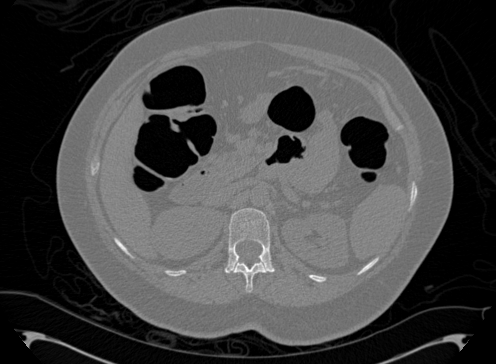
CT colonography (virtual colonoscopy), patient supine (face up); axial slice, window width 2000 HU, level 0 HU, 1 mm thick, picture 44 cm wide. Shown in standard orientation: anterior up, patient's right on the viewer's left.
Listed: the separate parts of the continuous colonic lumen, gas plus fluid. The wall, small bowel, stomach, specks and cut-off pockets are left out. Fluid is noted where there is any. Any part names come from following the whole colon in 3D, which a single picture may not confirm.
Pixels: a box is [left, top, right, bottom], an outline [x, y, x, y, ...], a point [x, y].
Height: about 11 cm above the top of the iliac crests. The open lumen of the colon shows in 6 places.
Ascending colon near the right colic (hepatic) flexure, on the patient's right, at outline [137, 166, 160, 179, 163, 183, 153, 190, 142, 189, 136, 184, 134, 180, 134, 169]: 1.5 cm wide. Right colic (hepatic) flexure running into the ascending colon, on the patient's right, at [135, 115, 215, 177]: 3.8 cm wide. Transverse colon running into the right colic (hepatic) flexure, on the patient's right, at [143, 66, 205, 108]: 3.4 cm wide. Transverse colon, on the patient's left, at [268, 86, 314, 131]: 3.5 cm wide. Descending colon near the splenic flexure, on the patient's left, at [341, 117, 387, 168]: 3.1 cm wide. Descending colon, on the patient's left, at [362, 173, 375, 181]: 0.7 cm wide.